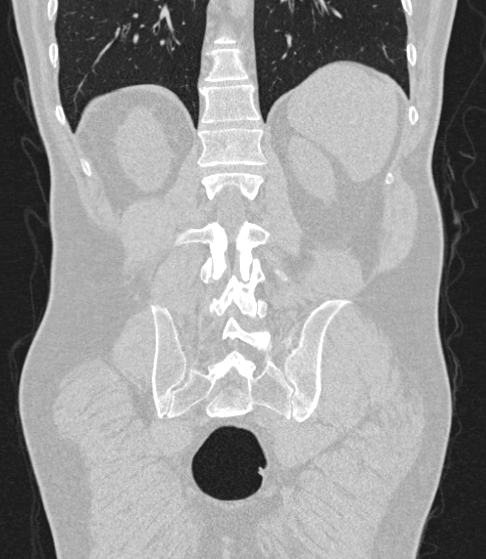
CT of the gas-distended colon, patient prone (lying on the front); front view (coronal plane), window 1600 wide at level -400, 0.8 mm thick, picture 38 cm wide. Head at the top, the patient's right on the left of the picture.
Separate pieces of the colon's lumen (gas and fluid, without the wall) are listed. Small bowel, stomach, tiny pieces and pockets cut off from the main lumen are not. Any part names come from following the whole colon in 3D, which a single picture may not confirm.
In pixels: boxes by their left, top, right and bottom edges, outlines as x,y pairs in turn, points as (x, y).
Colon lumen: one piece.
| Part | Side | Place | Width | Content |
| --- | --- | --- | --- | --- |
| rectum | near the midline | (l=192, t=427, r=265, b=499) | 5.0 cm | filled with gas |